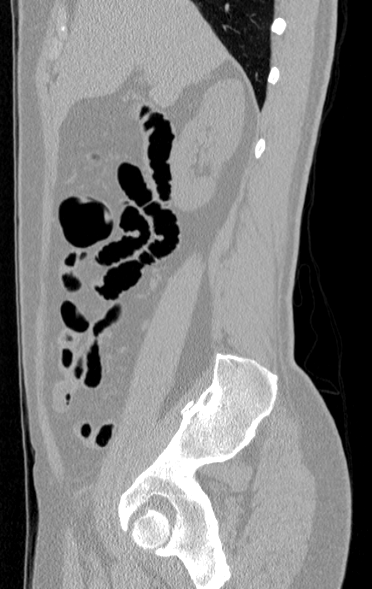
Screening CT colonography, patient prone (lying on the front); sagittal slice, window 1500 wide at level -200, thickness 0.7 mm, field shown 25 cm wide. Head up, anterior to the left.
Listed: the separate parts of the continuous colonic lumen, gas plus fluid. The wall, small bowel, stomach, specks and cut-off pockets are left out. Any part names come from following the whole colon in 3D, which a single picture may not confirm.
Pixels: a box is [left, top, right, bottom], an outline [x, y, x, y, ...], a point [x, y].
The plane lies 5 cm right of the midline. Colon lumen: one piece.
1. Transverse colon: [59, 198, 111, 246]; 2.7 cm wide; gas-filled, no fluid.